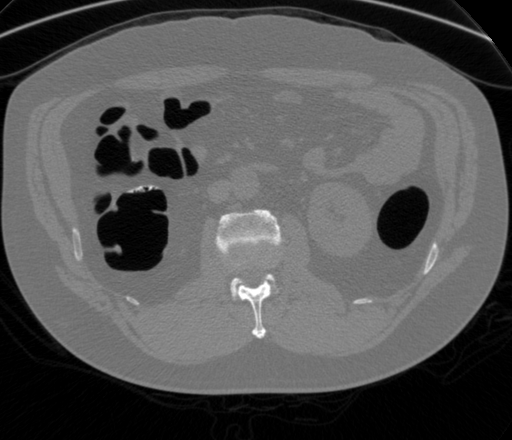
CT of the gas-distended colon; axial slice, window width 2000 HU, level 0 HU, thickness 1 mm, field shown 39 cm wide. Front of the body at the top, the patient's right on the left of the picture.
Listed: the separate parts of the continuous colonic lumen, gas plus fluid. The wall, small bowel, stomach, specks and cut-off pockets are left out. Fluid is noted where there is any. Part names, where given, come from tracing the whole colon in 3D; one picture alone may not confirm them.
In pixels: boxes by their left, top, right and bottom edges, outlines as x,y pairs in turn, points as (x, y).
The fluid lies against the anterior wall of the bowel, so the patient is prone.
The slice lies about 8 cm above the iliac crests. The open lumen of the colon shows in 4 places.
1. Colon, on the patient's right: outline (124,127,128,130,125,143,129,162,132,165,140,162,141,166,133,173,128,173,123,169,112,170,107,173,100,172,99,167,102,164,95,156,99,144,107,136,112,136,119,143,122,143,123,139,119,133); 2.2 cm wide.
2. Colon, on the patient's right: (l=96, t=196, r=110, b=212); 0.7 cm wide.
3. Colon, on the patient's right: (l=98, t=185, r=167, b=269); 3.6 cm wide; about 5% fluid, near 140 HU, up to 7 mm deep, fluid at (l=127, t=185, r=156, b=193).
4. Colon, on the patient's left: (l=378, t=187, r=427, b=248); 3.3 cm wide.
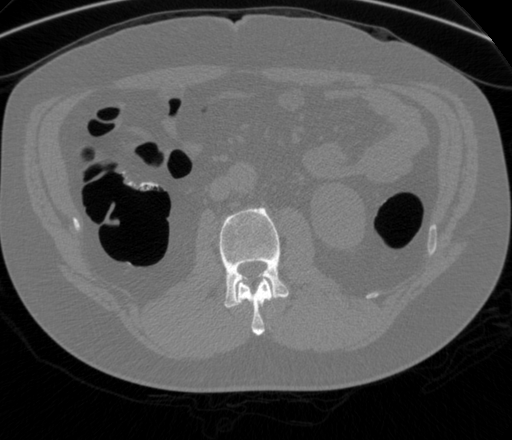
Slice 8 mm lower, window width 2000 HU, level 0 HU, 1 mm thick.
The open lumen of the colon shows in 3 places.
1. Colon, on the patient's right: (l=83, t=172, r=169, b=265); 3.9 cm wide; almost all gas.
2. Colon, on the patient's right: (l=84, t=167, r=101, b=180); 0.6 cm wide.
3. Colon, on the patient's left: (l=375, t=193, r=422, b=247); 3.2 cm wide.
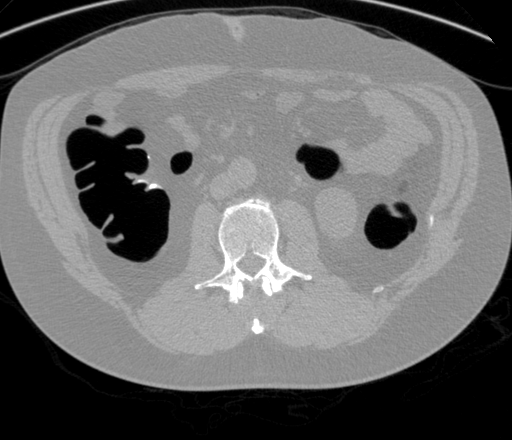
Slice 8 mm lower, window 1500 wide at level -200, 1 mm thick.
The open lumen of the colon shows in 3 places.
1. Colon, on the patient's right: outline (79,129,111,139,128,129,142,134,141,142,124,147,145,153,145,169,139,173,127,170,123,174,134,186,139,180,144,181,145,188,156,182,168,200,166,237,149,258,134,260,115,253,108,244,117,244,124,235,103,233,114,214,110,212,99,227,84,211,79,195,95,183,80,188,76,175,96,161,76,169,72,166,67,142); 4.1 cm wide; under 5% fluid, tagged bright, near 300 HU, up to 8 mm deep, fluid at (l=145, t=182, r=161, b=191).
2. Colon, on the patient's left: (l=297, t=146, r=338, b=178); 2.2 cm wide.
3. Colon, on the patient's left: (l=365, t=204, r=415, b=247); 2.5 cm wide.